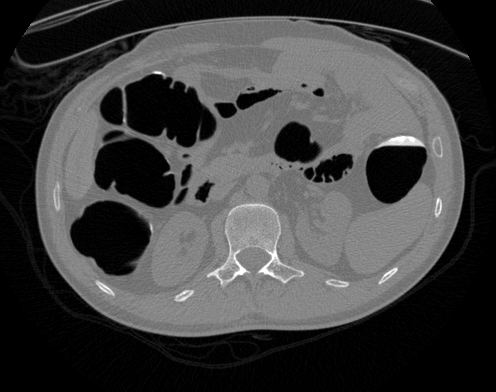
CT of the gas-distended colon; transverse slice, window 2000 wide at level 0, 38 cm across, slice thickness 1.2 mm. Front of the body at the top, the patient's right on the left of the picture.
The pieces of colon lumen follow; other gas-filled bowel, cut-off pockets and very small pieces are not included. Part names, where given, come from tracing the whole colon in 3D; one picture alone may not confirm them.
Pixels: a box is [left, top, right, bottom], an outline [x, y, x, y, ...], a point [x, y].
The fluid lies against the front wall of the bowel, so the patient is prone (face down).
The slice lies about 11 cm above the iliac crests. Colon lumen: 7 pieces.
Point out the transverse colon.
On the patient's right, [95, 139, 174, 206], 3.9 cm wide, gas only; on the patient's right, [101, 88, 122, 124], 1.6 cm wide, filled with gas; on the patient's right, [104, 131, 122, 140], 0.4 cm wide, no fluid; on the patient's right, [126, 75, 215, 146], 3.7 cm wide, gas-filled; some tagged residue lies along the wall.
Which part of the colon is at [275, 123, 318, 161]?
Sigmoid colon, 2.4 cm wide, filled with gas.
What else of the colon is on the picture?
Ascending colon near the hepatic flexure, on the patient's right, [71, 201, 149, 274], 4.6 cm wide, filled with gas.
Descending colon, on the patient's left, [366, 136, 425, 202], 4.0 cm wide, fluid fills about 15%, tagged (770 HU), up to 11 mm deep, fluid at [375, 136, 424, 149].
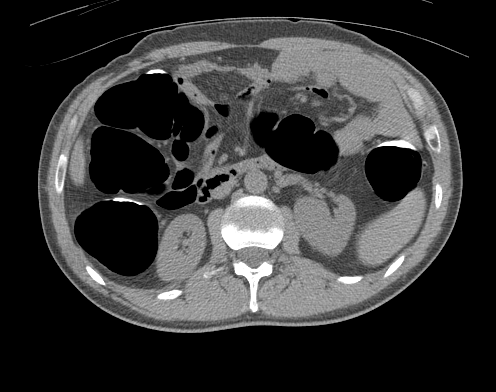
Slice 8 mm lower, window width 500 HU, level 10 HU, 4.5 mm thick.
7 separate pieces of colon lumen.
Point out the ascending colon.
On the patient's right, [75, 202, 156, 274], 5.0 cm wide, gas, with bright residue at its wall.
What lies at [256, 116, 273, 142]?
Sigmoid colon, 1.0 cm wide, filled with gas.
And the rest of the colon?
Transverse colon near the hepatic flexure, on the patient's right, [90, 128, 167, 191], 4.2 cm wide, no fluid.
Transverse colon, on the patient's right, [95, 74, 186, 138], 3.8 cm wide, gas, with bright residue at its wall.
Transverse colon, on the patient's right, [182, 108, 202, 139], 1.3 cm wide, gas-filled, no fluid.
Sigmoid colon, on the patient's left, [267, 115, 334, 171], 3.3 cm wide, filled with gas.
Descending colon, on the patient's left, [366, 141, 419, 187], 3.2 cm wide, 10% of it is fluid, tagged (430 HU), up to 8 mm deep, fluid at [376, 141, 412, 151].
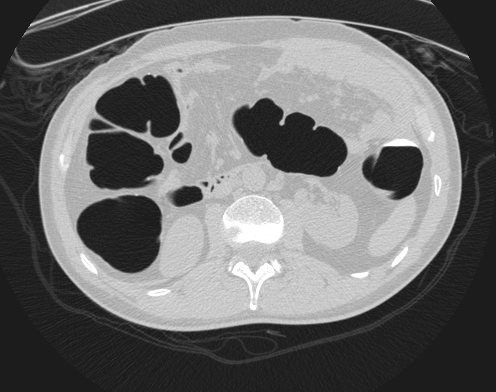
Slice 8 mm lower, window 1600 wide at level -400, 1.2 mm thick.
The open lumen of the colon shows in 6 places.
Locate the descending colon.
On the patient's left, [363, 139, 422, 198], 3.3 cm wide, fluid fills about 10%, tagged (770 HU), up to 8 mm deep, fluid at [384, 139, 418, 148].
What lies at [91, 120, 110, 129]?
Transverse colon, 0.7 cm wide, no fluid.
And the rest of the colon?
Ascending colon, on the patient's right, [77, 196, 160, 272], 5.0 cm wide, gas-filled, no fluid.
Transverse colon near the hepatic flexure, on the patient's right, [87, 132, 162, 188], 4.1 cm wide, gas-filled, no fluid.
Transverse colon, on the patient's right, [96, 75, 179, 136], 3.4 cm wide, no fluid.
Sigmoid colon, on the patient's left, outline [261, 99, 268, 99, 281, 109, 280, 126, 288, 115, 299, 113, 313, 120, 313, 131, 324, 127, 341, 138, 346, 154, 336, 170, 322, 176, 285, 171, 275, 167, 266, 153, 253, 153, 238, 132, 234, 115, 242, 107, 252, 108], 3.8 cm wide, filled with gas.